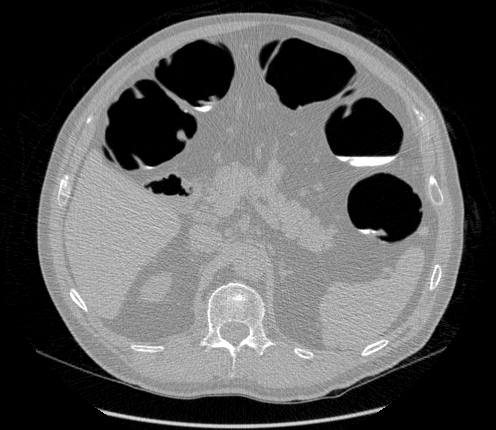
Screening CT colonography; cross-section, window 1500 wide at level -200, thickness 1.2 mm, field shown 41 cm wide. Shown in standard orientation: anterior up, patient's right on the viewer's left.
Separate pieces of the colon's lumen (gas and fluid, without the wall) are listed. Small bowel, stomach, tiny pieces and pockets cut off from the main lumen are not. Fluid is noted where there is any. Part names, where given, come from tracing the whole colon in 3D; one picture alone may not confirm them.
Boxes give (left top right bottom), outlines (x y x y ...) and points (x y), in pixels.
Patient supine (lying on the back): fluid settles along the back wall.
The slice lies about 14 cm above the iliac crests. 6 separate pieces of colon lumen.
1. Ascending colon near the right colic (hepatic) flexure, on the patient's right: outline (142 80 154 82 182 112 193 117 196 126 190 137 182 128 175 132 176 139 184 145 169 159 149 165 132 153 137 167 127 169 106 141 110 124 108 110 128 89 136 99 142 99 145 96 136 86); 4.8 cm wide.
2. Transverse colon near the right colic (hepatic) flexure, on the patient's right: outline (198 40 222 49 223 45 233 64 227 90 220 98 215 94 209 95 207 98 215 103 204 112 194 109 155 74 161 60 164 59 168 66 174 53); 4.6 cm wide; fluid fills about 5%, tagged (330 HU), up to 11 mm deep, fluid at (194 100 215 112).
3. Transverse colon, on the patient's left: (260 41 276 67); 0.8 cm wide.
4. Transverse colon, on the patient's left: (266 39 354 108); 4.9 cm wide.
5. Transverse colon, on the patient's left: (325 98 402 165); 4.8 cm wide; about 15% fluid, contrast-tagged, about 810 HU, up to 10 mm deep, fluid at (337 154 394 165).
6. Descending colon near the splenic flexure, on the patient's left: (348 173 421 241); 4.4 cm wide; a little fluid, tagged (480 HU), up to 6 mm deep, fluid at (359 228 376 234).